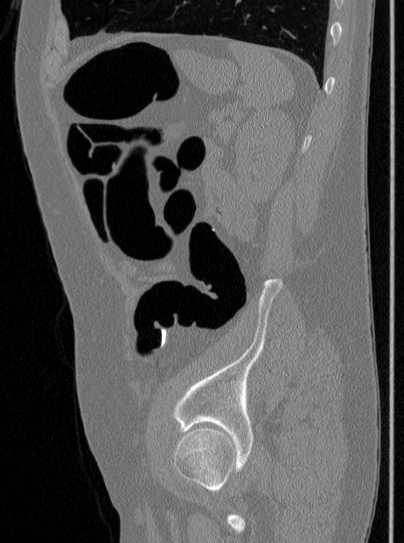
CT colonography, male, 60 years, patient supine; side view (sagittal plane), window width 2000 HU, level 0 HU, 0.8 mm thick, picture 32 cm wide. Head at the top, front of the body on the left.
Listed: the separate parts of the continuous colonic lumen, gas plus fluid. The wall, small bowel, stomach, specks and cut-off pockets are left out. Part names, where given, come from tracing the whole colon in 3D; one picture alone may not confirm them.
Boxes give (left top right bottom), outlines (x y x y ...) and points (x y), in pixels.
The plane lies 7 cm left of the midline. 3 separate pieces of colon lumen.
| Part | Place | Width | Content |
| --- | --- | --- | --- |
| splenic flexure running into the transverse colon | (64 42 178 119) | 5.4 cm | no fluid |
| descending colon | outline (138 148 143 153 146 194 154 216 153 225 160 226 170 240 167 252 152 259 140 259 124 252 112 238 107 222 108 181 120 172) | 3.6 cm | gas-filled, no fluid |
| descending colon near the sigmoid colon | outline (200 222 210 226 234 257 243 277 245 301 229 319 214 328 199 326 194 320 190 325 182 325 175 311 170 326 154 320 153 327 166 332 165 341 142 353 137 346 135 311 143 294 154 285 174 281 194 287 212 299 219 297 210 290 211 283 197 279 191 270 190 238 193 227) | 3.2 cm | under 5% fluid, tagged (1140 HU), up to 6 mm deep, fluid at (159 329 166 345) |